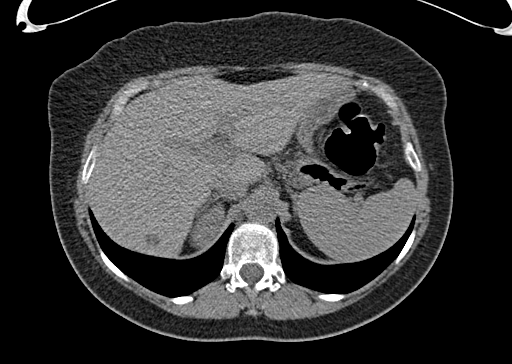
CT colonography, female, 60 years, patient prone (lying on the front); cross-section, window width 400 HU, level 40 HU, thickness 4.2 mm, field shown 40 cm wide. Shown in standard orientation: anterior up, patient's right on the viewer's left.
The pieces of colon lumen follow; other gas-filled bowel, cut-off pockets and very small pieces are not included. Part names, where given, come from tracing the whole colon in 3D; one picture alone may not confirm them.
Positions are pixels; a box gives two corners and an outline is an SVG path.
The slice lies about 14 cm above the iliac crests. The open lumen of the colon shows in 2 places.
| Part | Side | Place | Width | Content |
| --- | --- | --- | --- | --- |
| splenic flexure | on the patient's left | outline M360 118L365 119L369 129L379 136V139L370 143L374 151L371 165L356 173L347 170L332 159L326 147L327 141L335 130L339 129L343 135L348 136L353 132V129L348 125Z | 2.8 cm | gas only |
| splenic flexure | on the patient's left | x1=341 y1=106 x2=357 y2=118 | 0.9 cm | filled with gas |
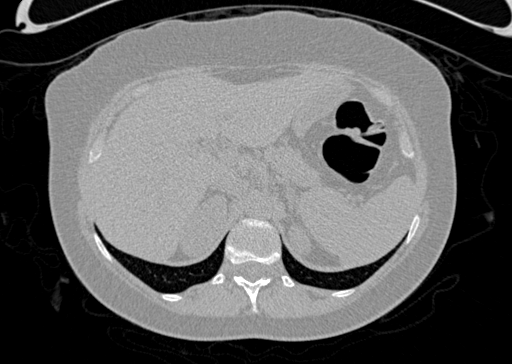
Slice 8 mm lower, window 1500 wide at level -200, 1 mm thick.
3 separate pieces of colon lumen.
| Part | Side | Place | Width | Content |
| --- | --- | --- | --- | --- |
| splenic flexure | on the patient's left | x1=323 y1=135 x2=378 y2=182 | 2.7 cm | no fluid |
| splenic flexure | on the patient's left | x1=336 y1=102 x2=371 y2=131 | 2.0 cm | filled with gas |
| splenic flexure | on the patient's left | x1=363 y1=133 x2=385 y2=144 | 0.8 cm | gas only |
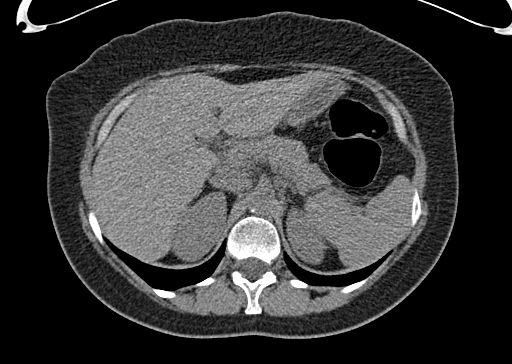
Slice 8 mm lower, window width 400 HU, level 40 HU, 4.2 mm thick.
The open lumen of the colon shows in 2 places.
| Part | Side | Place | Width | Content |
| --- | --- | --- | --- | --- |
| descending colon near the splenic flexure | on the patient's left | x1=325 y1=139 x2=379 y2=185 | 3.4 cm | no fluid |
| splenic flexure | on the patient's left | x1=331 y1=102 x2=385 y2=135 | 2.3 cm | no fluid |